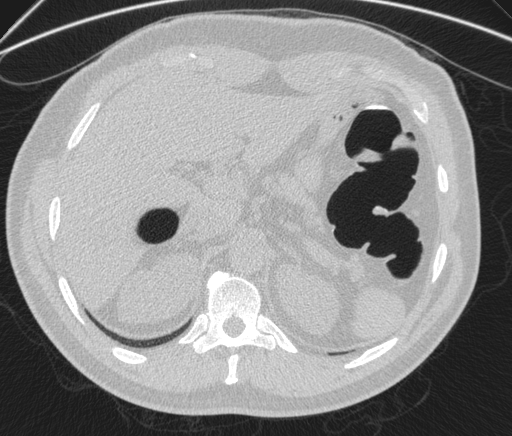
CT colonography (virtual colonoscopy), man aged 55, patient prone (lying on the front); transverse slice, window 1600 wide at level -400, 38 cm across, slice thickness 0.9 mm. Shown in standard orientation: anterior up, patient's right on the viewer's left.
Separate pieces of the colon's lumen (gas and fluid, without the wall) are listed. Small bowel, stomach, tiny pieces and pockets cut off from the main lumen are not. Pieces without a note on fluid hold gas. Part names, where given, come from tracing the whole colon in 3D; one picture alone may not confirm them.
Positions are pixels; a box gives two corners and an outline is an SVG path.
Height: about 18 cm above the iliac crests. 2 separate pieces of colon lumen.
1. Hepatic flexure, on the patient's right: x1=139 y1=209 x2=177 y2=242; 2.3 cm wide.
2. Descending colon running into the splenic flexure, on the patient's left: outline M369 105L386 106L398 121L400 131L392 139L389 151L405 149L417 155L415 172L410 175L414 182L405 199L394 209L380 204L371 209L373 215L386 218L400 213L416 228L415 240L421 251L406 277L396 276L388 266L397 256L394 252L383 256L371 254L367 251L371 244L368 240L360 247L341 243L334 233L336 225L327 214L329 201L339 186L356 172L367 170L359 163L383 160V153L369 147L364 146L351 156L346 150L353 122Z; 3.4 cm wide; a little fluid, contrast-tagged, about 400 HU, up to 4 mm deep, fluid at x1=365 y1=105 x2=387 y2=110.